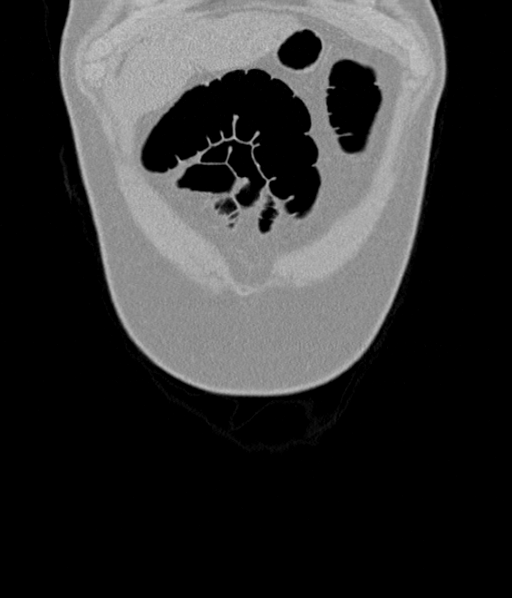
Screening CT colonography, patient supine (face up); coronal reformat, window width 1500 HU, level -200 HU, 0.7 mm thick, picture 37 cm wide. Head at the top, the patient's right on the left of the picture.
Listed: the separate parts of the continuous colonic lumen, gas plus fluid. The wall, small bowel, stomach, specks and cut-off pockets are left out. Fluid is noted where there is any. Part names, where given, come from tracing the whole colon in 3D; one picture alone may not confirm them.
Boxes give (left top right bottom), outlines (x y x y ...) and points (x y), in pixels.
The open lumen of the colon shows in 2 places.
1. Transverse colon, across the midline: outline (251 69 283 82 307 110 310 125 303 134 317 150 310 165 319 185 301 215 286 206 293 194 281 198 271 191 277 177 268 178 254 155 260 131 248 140 238 138 234 113 230 136 220 129 212 143 206 135 206 147 182 159 175 154 176 164 163 172 144 165 142 151 152 130 187 91); 3.7 cm wide.
2. Transverse colon, on the patient's left: (327 60 380 152); 3.4 cm wide.